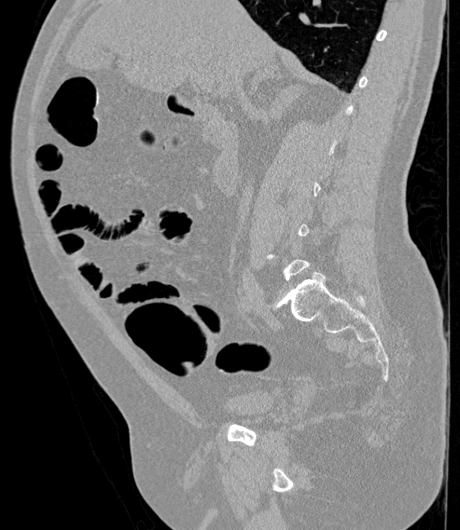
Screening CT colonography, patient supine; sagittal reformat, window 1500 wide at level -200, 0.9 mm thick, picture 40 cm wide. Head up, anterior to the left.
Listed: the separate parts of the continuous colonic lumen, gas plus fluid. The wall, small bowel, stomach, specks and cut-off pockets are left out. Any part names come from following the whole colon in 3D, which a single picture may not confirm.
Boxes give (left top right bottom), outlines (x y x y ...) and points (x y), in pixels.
The plane lies 3 cm right of the midline. The open lumen of the colon shows in 4 places.
Transverse colon at (48 77 96 145): 3.7 cm wide, gas-filled; some tagged residue lies along the wall. Cecum at outline (154 303 177 307 196 323 205 339 203 359 196 365 192 360 181 361 183 374 173 373 152 359 127 332 125 323 132 312): 4.6 cm wide, gas only. Cecum near the ascending colon at outline (194 306 204 306 215 314 218 319 218 331 213 331 210 329 198 314): 1.1 cm wide, gas-filled, no fluid. Sigmoid colon at (216 344 269 372): 2.3 cm wide, gas only.